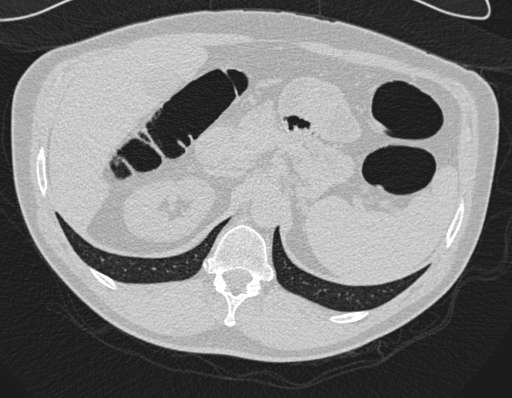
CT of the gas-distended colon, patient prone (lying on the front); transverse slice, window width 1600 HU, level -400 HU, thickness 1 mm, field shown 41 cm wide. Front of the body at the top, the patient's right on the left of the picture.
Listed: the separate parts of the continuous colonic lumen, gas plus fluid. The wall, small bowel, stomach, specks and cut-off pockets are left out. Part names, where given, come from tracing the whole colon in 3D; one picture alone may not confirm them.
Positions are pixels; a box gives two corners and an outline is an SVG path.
Height: about 14 cm above the top of the iliac crests. The open lumen of the colon shows in 5 places.
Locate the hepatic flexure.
On the patient's right, x1=111 y1=163 x2=129 y2=177, 0.9 cm wide, gas-filled, no fluid; on the patient's right, outline M133 139L148 145L160 157V163L156 167L144 171L137 170L123 155L117 153Z, 2.1 cm wide, filled with gas; transverse colon running into the hepatic flexure, on the patient's right, outline M214 70H220L226 76L228 70L241 72L246 78V87L239 94L233 84L234 98L217 117L195 138L188 133V145L176 140L183 152L175 157L166 156L149 133L147 124L158 117L157 112L159 116L164 104L174 95Z, 3.6 cm wide, gas-filled, no fluid.
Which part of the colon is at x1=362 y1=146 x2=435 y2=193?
Descending colon, 3.8 cm wide, filled with gas.
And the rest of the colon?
Transverse colon, on the patient's left, x1=372 y1=81 x2=442 y2=138, 4.0 cm wide, gas-filled, no fluid.
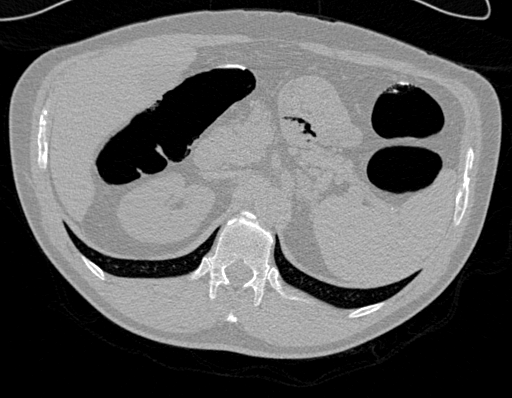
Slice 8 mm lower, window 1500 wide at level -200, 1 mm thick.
3 separate pieces of colon lumen.
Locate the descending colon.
On the patient's left, x1=367 y1=146 x2=441 y2=192, 3.7 cm wide, filled with gas.
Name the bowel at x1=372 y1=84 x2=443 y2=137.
Transverse colon, 4.0 cm wide, a trace of fluid.
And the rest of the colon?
Transverse colon running into the hepatic flexure, on the patient's right, outline M224 64L243 66L242 71L252 74L254 87L187 144L180 160L170 159L156 143L154 150L166 161L161 170L148 173L136 167L139 176L130 181L104 180L96 162L111 138L136 115L146 112L147 105L161 101L164 94L187 78L220 69Z, 4.1 cm wide, a little fluid, contrast-tagged, about 490 HU, up to 5 mm deep, fluid at x1=221 y1=64 x2=243 y2=69.
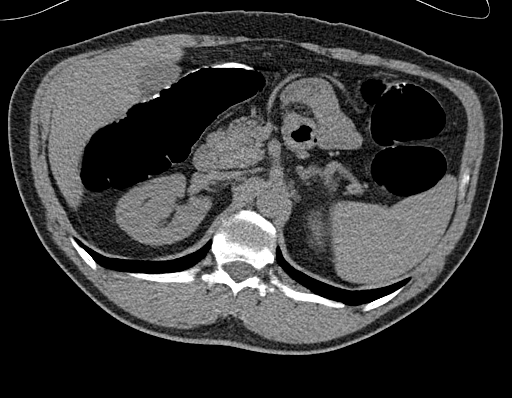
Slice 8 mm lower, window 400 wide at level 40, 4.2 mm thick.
The open lumen of the colon shows in 4 places.
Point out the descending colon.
On the patient's left, x1=373 y1=148 x2=444 y2=194, 3.6 cm wide, gas only.
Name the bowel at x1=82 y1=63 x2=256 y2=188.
Transverse colon running into the hepatic flexure, 4.6 cm wide, under 5% fluid, contrast-tagged, about 430 HU, up to 6 mm deep, fluid at x1=215 y1=63 x2=248 y2=69.
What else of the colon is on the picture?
Transverse colon, on the patient's left, x1=364 y1=83 x2=380 y2=100, 1.1 cm wide, filled with gas.
Transverse colon, on the patient's left, x1=372 y1=86 x2=444 y2=143, 3.9 cm wide, a trace of fluid.